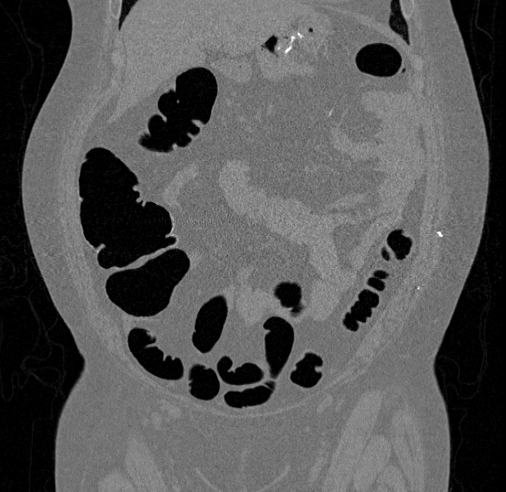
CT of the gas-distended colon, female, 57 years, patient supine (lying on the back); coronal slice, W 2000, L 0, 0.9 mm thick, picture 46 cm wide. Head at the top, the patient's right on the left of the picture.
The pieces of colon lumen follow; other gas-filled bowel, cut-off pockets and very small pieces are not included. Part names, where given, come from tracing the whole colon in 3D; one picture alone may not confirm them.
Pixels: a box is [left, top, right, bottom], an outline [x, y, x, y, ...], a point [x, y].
Colon lumen: 9 pieces.
| Part | Side | Place | Width | Content |
| --- | --- | --- | --- | --- |
| ascending colon near the right colic (hepatic) flexure | on the patient's right | outline [95, 148, 108, 150, 134, 174, 137, 182, 131, 189, 138, 192, 136, 203, 142, 201, 143, 207, 151, 202, 164, 208, 171, 223, 164, 237, 174, 238, 173, 243, 123, 266, 99, 264, 98, 254, 106, 245, 90, 243, 80, 214, 84, 199, 80, 195, 81, 168, 88, 159, 86, 154] | 5.2 cm | gas, with bright residue at its wall |
| cecum | on the patient's right | outline [171, 249, 182, 250, 188, 259, 188, 268, 172, 288, 165, 307, 148, 316, 136, 316, 111, 300, 106, 288, 110, 276, 115, 272, 139, 268] | 4.3 cm | no fluid |
| transverse colon near the right colic (hepatic) flexure | on the patient's right | outline [199, 67, 207, 69, 216, 83, 216, 94, 205, 123, 200, 119, 190, 119, 198, 131, 195, 134, 186, 132, 190, 140, 184, 146, 174, 141, 168, 150, 160, 151, 141, 144, 146, 135, 151, 136, 149, 124, 152, 117, 157, 115, 164, 122, 167, 121, 158, 106, 160, 97, 170, 90, 175, 93, 177, 77] | 3.7 cm | no fluid |
| sigmoid colon | on the patient's left | outline [283, 282, 284, 284, 286, 282, 290, 285, 294, 284, 299, 288, 300, 297, 298, 305, 296, 306, 299, 307, 298, 311, 292, 311, 294, 308, 292, 306, 288, 307, 283, 305, 281, 299, 275, 294, 277, 288, 279, 287, 278, 286] | 1.8 cm | no fluid |
| sigmoid colon | on the patient's left | [291, 354, 321, 386] | 1.9 cm | gas-filled, no fluid |
| sigmoid colon | on the patient's left | outline [363, 290, 368, 290, 375, 293, 378, 300, 375, 306, 370, 307, 370, 316, 366, 316, 365, 321, 356, 319, 355, 321, 357, 327, 355, 330, 351, 330, 350, 328, 347, 328, 344, 323, 346, 314, 351, 312, 352, 307, 360, 299, 359, 295] | 1.6 cm | no fluid |
| splenic flexure | on the patient's left | [356, 43, 400, 75] | 2.9 cm | gas only |
| junction of the sigmoid and descending colon | on the patient's left | outline [376, 271, 385, 272, 388, 275, 378, 278, 383, 284, 383, 288, 380, 290, 368, 284, 370, 278, 376, 279, 378, 277, 374, 274] | 0.9 cm | gas-filled, no fluid |
| junction of the sigmoid and descending colon | on the patient's left | outline [400, 229, 400, 234, 408, 238, 410, 242, 408, 253, 405, 254, 402, 258, 397, 257, 396, 253, 389, 245, 387, 239, 392, 232, 399, 231] | 1.6 cm | gas only |